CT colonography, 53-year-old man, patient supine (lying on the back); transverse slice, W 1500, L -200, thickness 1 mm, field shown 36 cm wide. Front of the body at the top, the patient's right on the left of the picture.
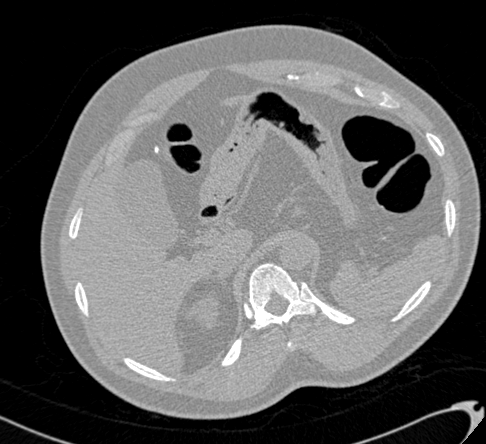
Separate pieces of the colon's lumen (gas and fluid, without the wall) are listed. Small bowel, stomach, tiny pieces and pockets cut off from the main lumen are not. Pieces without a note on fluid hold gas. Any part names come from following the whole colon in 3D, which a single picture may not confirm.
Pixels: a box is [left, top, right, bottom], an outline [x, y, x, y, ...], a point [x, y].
Level: about 17 cm above the iliac crests. The open lumen of the colon shows in 4 places.
Transverse colon, on the patient's right, at [168, 124, 191, 140]: 1.2 cm wide. Transverse colon, on the patient's right, at [171, 145, 200, 171]: 1.5 cm wide. Splenic flexure, on the patient's left, at outline [362, 116, 386, 121, 406, 131, 414, 143, 413, 151, 391, 166, 373, 186, 367, 186, 362, 175, 365, 169, 379, 161, 355, 158, 347, 148, 342, 134, 342, 129, 349, 120]: 3.2 cm wide. Splenic flexure, on the patient's left, at outline [414, 155, 423, 157, 428, 165, 430, 175, 424, 184, 422, 195, 418, 203, 410, 209, 399, 212, 387, 209, 378, 201, 377, 194, 400, 167]: 2.6 cm wide.